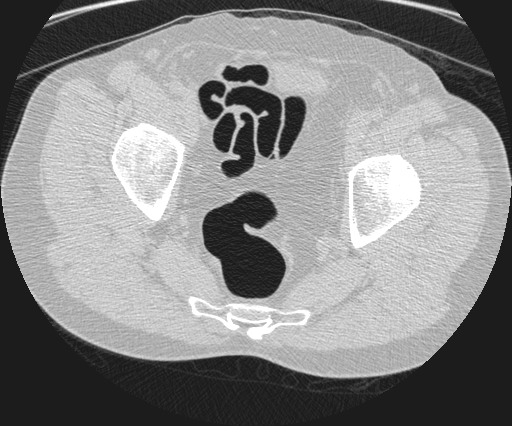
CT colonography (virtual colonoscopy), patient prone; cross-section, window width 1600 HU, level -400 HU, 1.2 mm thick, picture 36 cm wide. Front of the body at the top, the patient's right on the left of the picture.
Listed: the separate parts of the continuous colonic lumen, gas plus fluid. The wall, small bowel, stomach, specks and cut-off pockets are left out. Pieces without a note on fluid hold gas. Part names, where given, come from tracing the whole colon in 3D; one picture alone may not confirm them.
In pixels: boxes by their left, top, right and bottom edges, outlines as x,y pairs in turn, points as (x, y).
Height: about 11 cm below the iliac crests. One piece of colon lumen.
1. Colonic loop, near the midline: (l=203, t=192, r=284, b=297); 4.1 cm wide.